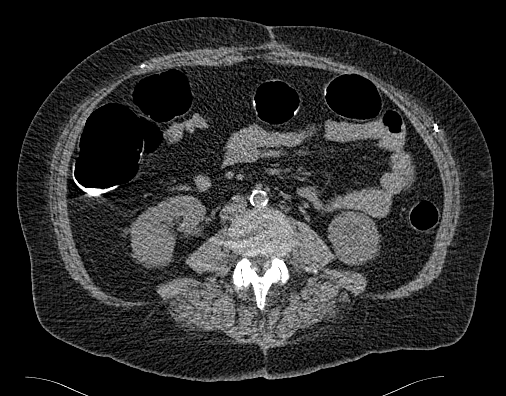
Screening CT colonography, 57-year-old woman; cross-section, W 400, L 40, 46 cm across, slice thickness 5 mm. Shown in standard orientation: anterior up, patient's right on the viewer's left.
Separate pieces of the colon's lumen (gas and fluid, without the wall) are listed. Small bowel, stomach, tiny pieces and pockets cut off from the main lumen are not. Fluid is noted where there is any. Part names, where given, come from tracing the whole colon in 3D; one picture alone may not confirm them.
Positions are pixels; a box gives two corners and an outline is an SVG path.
The fluid lies against the posterior wall of the bowel, so the patient is supine (face up).
The slice lies about 3 cm above the iliac crests. Colon lumen: 6 pieces.
1. Right colic (hepatic) flexure running into the ascending colon, on the patient's right: x1=75 y1=104 x2=141 y2=194; 4.9 cm wide; fluid fills about 5%, contrast-tagged, about 670 HU, fluid at x1=77 y1=182 x2=117 y2=194.
2. Transverse colon, on the patient's right: x1=136 y1=71 x2=190 y2=120; 3.2 cm wide.
3. Ascending colon, on the patient's right: outline M144 121L145 124L149 126L156 134L155 144L152 148H148L146 146V133Z; 0.9 cm wide.
4. Transverse colon, near the midline: x1=255 y1=82 x2=297 y2=122; 3.4 cm wide; gas-filled; some tagged residue lies along the wall.
5. Transverse colon, on the patient's left: x1=326 y1=75 x2=379 y2=118; 3.6 cm wide.
6. Descending colon, on the patient's left: x1=411 y1=203 x2=436 y2=227; 2.0 cm wide.
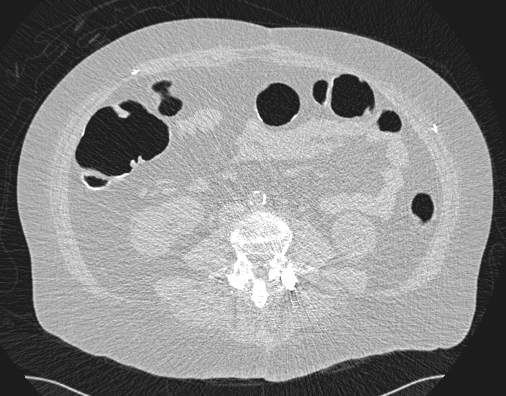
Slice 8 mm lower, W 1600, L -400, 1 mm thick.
Colon lumen: 7 pieces.
1. Ascending colon near the right colic (hepatic) flexure, on the patient's right: outline M129 101L141 105L167 127V144L149 159L140 154L136 161L130 159V170L119 178L92 166H82L76 158V150L91 117L98 110L110 107L119 118H127L131 112L120 105Z; 4.8 cm wide; gas-filled; some tagged residue lies along the wall.
2. Right colic (hepatic) flexure, on the patient's right: x1=86 y1=177 x2=106 y2=189; 1.0 cm wide; gas, with bright residue at its wall.
3. Transverse colon, on the patient's right: outline M163 81L166 84L169 83V85L164 86L166 89L164 94L168 97H172L176 100H179L181 103L180 108L174 114L171 115L164 113L163 114L159 110L162 101L165 99L162 94V92L164 91L162 89L155 90L153 88L154 85Z; 1.5 cm wide.
4. Transverse colon, near the midline: x1=257 y1=83 x2=299 y2=125; 3.4 cm wide; gas-filled; some tagged residue lies along the wall.
5. Transverse colon, on the patient's left: x1=313 y1=81 x2=326 y2=103; 1.2 cm wide; gas, with bright residue at its wall.
6. Transverse colon, on the patient's left: x1=331 y1=74 x2=373 y2=116; 3.3 cm wide.
7. Descending colon, on the patient's left: x1=412 y1=193 x2=432 y2=221; 1.8 cm wide.
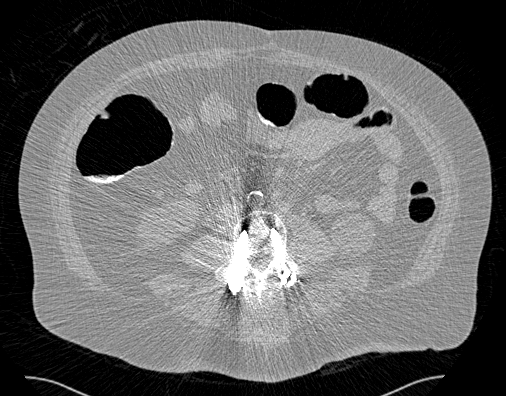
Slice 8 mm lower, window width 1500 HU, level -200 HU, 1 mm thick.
The open lumen of the colon shows in 5 places.
1. Ascending colon near the cecum, on the patient's right: x1=76 y1=95 x2=171 y2=182; 5.6 cm wide; fluid fills about 5%, tagged (550 HU), up to 8 mm deep, fluid at x1=83 y1=174 x2=123 y2=182.
2. Transverse colon, near the midline: x1=257 y1=83 x2=295 y2=125; 3.2 cm wide; 5% of it is fluid, tagged (630 HU), up to 7 mm deep, fluid at x1=263 y1=118 x2=273 y2=125.
3. Transverse colon, on the patient's left: x1=304 y1=74 x2=367 y2=117; 3.4 cm wide.
4. Descending colon, on the patient's left: x1=409 y1=198 x2=434 y2=221; 1.9 cm wide.
5. Descending colon, on the patient's left: x1=411 y1=182 x2=426 y2=193; 1.0 cm wide.